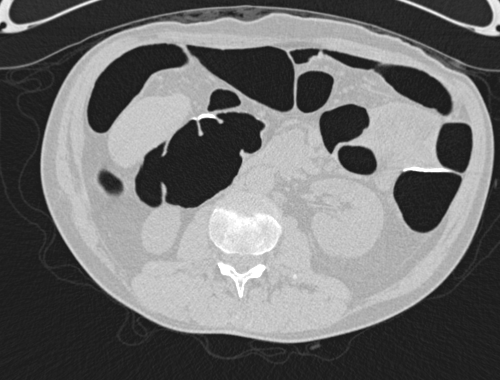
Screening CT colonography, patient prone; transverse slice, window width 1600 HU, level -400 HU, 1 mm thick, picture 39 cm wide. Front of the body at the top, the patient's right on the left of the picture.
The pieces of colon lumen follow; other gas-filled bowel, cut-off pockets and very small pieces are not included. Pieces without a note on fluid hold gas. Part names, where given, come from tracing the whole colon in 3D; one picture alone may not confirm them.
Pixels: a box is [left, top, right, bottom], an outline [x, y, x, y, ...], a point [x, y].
The slice lies about 6 cm above the iliac crests. 5 separate pieces of colon lumen.
1. Colon, on the patient's right: outline [159, 44, 180, 48, 186, 61, 152, 72, 105, 131, 93, 129, 88, 119, 88, 106, 100, 75, 125, 53]; 3.1 cm wide.
2. Colon, on the patient's right: [100, 172, 121, 191]; 1.1 cm wide.
3. Colon, on the patient's right: outline [207, 113, 219, 124, 224, 120, 218, 114, 252, 116, 263, 124, 258, 134, 260, 146, 252, 152, 241, 148, 241, 162, 230, 183, 196, 206, 168, 202, 167, 187, 162, 181, 159, 204, 153, 206, 142, 200, 136, 191, 136, 178, 146, 155, 163, 144, 163, 157, 173, 136]; 5.6 cm wide; under 5% fluid, contrast-tagged, about 890 HU, up to 5 mm deep, fluid at [195, 113, 213, 119].
4. Colon, across the midline: outline [187, 46, 222, 51, 272, 47, 284, 51, 293, 69, 292, 106, 279, 110, 250, 97, 208, 69]; 4.2 cm wide.
5. Colon, on the patient's left: [394, 167, 460, 231]; 4.2 cm wide; about 5% fluid, tagged bright, near 930 HU, up to 5 mm deep, fluid at [409, 167, 429, 172] and [432, 168, 446, 172].
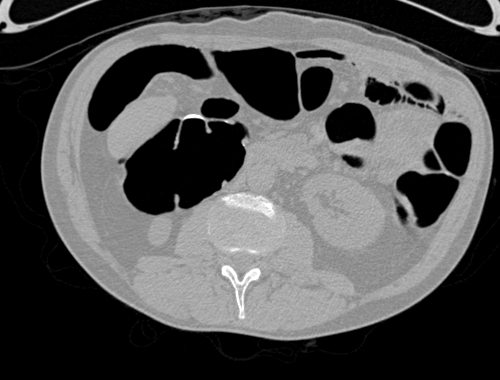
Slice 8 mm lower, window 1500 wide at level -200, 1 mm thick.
4 separate pieces of colon lumen.
1. Colon, on the patient's right: outline [164, 45, 197, 49, 211, 74, 194, 78, 174, 70, 157, 72, 104, 129, 96, 129, 90, 122, 88, 110, 103, 75, 120, 58, 135, 50]; 3.0 cm wide.
2. Colon, on the patient's right: [124, 115, 245, 214]; 4.5 cm wide; gas, with bright residue at its wall.
3. Colon, near the midline: [213, 47, 298, 119]; 4.7 cm wide.
4. Colon, on the patient's left: outline [407, 172, 415, 172, 422, 176, 443, 174, 458, 182, 445, 208, 428, 225, 419, 225, 414, 206, 406, 194, 398, 189, 397, 180]; 3.1 cm wide.
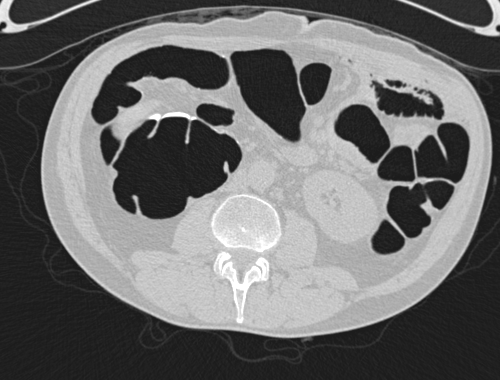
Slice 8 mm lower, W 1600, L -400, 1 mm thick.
The open lumen of the colon shows in 6 places.
1. Colon, on the patient's right: outline [163, 46, 211, 52, 224, 59, 228, 74, 225, 83, 215, 88, 202, 88, 178, 76, 143, 75, 125, 82, 140, 93, 136, 102, 128, 106, 118, 104, 112, 118, 103, 123, 96, 121, 92, 114, 94, 102, 114, 68, 132, 56]; 2.8 cm wide.
2. Colon, on the patient's right: outline [106, 128, 110, 130, 111, 135, 118, 141, 119, 144, 111, 160, 108, 163, 104, 158, 101, 148, 101, 135, 103, 130]; 1.4 cm wide.
3. Colon, on the patient's right: [113, 113, 241, 218]; 6.7 cm wide; a little fluid, tagged (820 HU), fluid at [149, 113, 194, 121].
4. Colon, near the midline: [231, 49, 304, 140]; 4.4 cm wide.
5. Colon, on the patient's left: [372, 221, 403, 253]; 2.0 cm wide.
6. Colon, on the patient's left: outline [436, 181, 445, 182, 453, 187, 450, 196, 444, 205, 438, 208, 425, 193, 425, 200, 418, 205, 429, 217, 429, 223, 423, 226, 417, 235, 406, 235, 388, 212, 387, 205, 391, 190, 397, 186, 411, 190, 416, 184, 424, 186]; 2.4 cm wide.